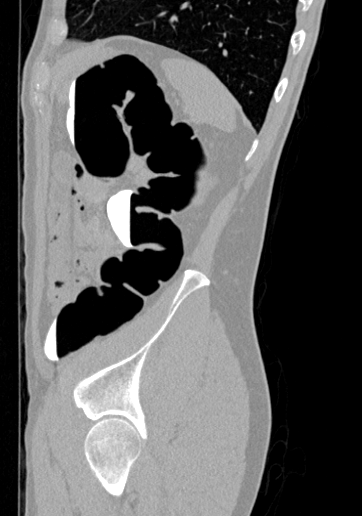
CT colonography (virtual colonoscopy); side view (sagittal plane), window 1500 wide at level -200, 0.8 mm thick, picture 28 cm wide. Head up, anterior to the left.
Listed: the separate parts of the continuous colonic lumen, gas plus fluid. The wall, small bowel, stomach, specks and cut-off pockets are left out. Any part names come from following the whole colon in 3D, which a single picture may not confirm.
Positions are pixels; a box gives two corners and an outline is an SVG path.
Patient prone (face down): fluid settles along the anterior wall.
The plane lies 9 cm left of the midline. The open lumen of the colon shows in one place.
Stretch from the junction of the sigmoid and descending colon to the transverse colon at outline M124 54L150 71L170 110L169 124L187 125L189 138L201 149L185 206L169 212L134 207L138 214L169 219L180 232L182 255L174 272L165 281L158 278L149 294L121 284L142 300L131 318L51 359L45 341L62 309L87 288L101 297V287L112 286L101 276L108 259L122 262L129 250L166 249L157 242L126 246L107 213L118 192L139 195L151 179L181 175L155 172L147 163L152 153L135 152L133 126L124 114L135 92L127 89L121 105H110L128 142L120 174L89 172L67 127L72 82Z: 3.9 cm wide, fluid fills about 10%, contrast-tagged, about 1060 HU, up to 20 mm deep, fluid at x1=67 y1=85 x2=75 y2=142, x1=107 y1=191 x2=132 y2=246 and x1=44 y1=321 x2=58 y2=359.